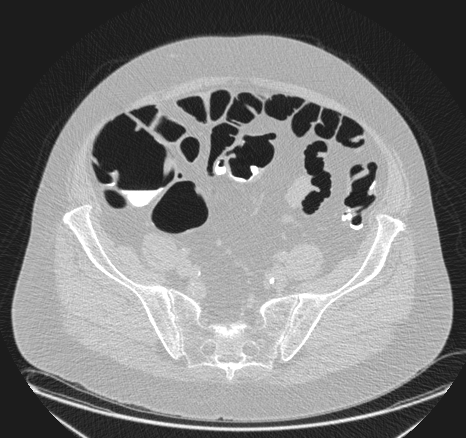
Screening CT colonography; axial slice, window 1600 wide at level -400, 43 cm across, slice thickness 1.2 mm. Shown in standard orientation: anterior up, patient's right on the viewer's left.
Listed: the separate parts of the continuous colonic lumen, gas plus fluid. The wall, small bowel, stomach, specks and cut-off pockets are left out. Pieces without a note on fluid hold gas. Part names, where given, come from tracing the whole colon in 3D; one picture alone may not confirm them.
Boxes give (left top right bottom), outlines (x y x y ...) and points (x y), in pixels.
The fluid lies against the back wall of the bowel, so the patient is supine (lying on the back).
Height: about 8 cm below the top of the iliac crests. 6 separate pieces of colon lumen.
Cecum, on the patient's right, at outline (122 114 135 123 135 132 143 129 164 148 163 178 173 172 172 178 143 205 134 205 118 186 120 174 116 168 106 172 110 181 102 182 93 165 100 166 93 154 97 138 109 122): 4.4 cm wide, fluid fills about 10%, tagged bright, near 1080 HU, up to 18 mm deep, fluid at (123 186 161 205). Upper cecum or lowest ascending colon, on the patient's right, at (105 191 124 207): 1.1 cm wide. Sigmoid colon, on the patient's right, at (152 181 207 232): 3.8 cm wide. Sigmoid colon, near the midline, at outline (270 133 275 135 274 138 267 140 273 149 270 160 263 166 250 164 249 170 251 174 247 178 234 175 229 160 235 159 237 156 232 152 235 147 241 148 244 145 246 142 244 139 245 136 256 137): 2.5 cm wide, gas, with bright residue at its wall. Sigmoid colon, on the patient's left, at outline (370 163 374 163 376 168 374 171 374 177 366 190 366 195 372 195 373 200 363 208 364 206 361 204 352 207 345 204 345 199 350 195 353 190 352 184 370 173 370 170 368 168 368 165): 1.5 cm wide, gas, with bright residue at its wall. Sigmoid colon, on the patient's left, at (351 165 361 174): 0.6 cm wide.